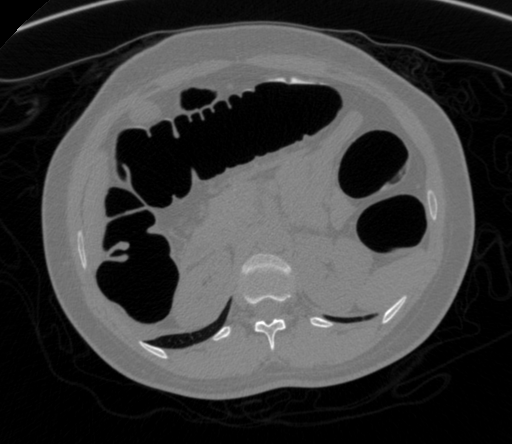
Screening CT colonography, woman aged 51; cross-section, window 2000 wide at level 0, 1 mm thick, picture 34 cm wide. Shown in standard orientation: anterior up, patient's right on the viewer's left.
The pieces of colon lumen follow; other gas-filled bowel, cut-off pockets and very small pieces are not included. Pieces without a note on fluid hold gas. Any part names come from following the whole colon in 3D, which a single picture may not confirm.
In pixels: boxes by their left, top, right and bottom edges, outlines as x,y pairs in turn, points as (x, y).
The fluid lies against the anterior wall of the bowel, so the patient is prone (face down).
Height: about 12 cm above the top of the iliac crests. 5 separate pieces of colon lumen.
Hepatic flexure, on the patient's right, at (l=97, t=211, r=177, b=322): 4.0 cm wide. Transverse colon running into the hepatic flexure, on the patient's right, at (l=106, t=188, r=142, b=215): 1.5 cm wide. Transverse colon, across the midline, at outline (271,78,322,82,339,96,340,106,333,118,313,133,303,133,300,139,226,166,210,177,201,178,192,166,187,192,182,196,173,193,170,202,161,207,148,204,136,191,130,168,124,162,120,163,124,176,120,174,117,144,124,131,143,130,150,138,151,128,166,121,177,139,177,117,186,116,190,123,192,115,198,114,203,121,204,110,214,113,219,102,231,109,231,96,241,98,245,92,253,93): 4.3 cm wide, a little fluid, tagged (210 HU), up to 5 mm deep, fluid at (l=267, t=78, r=322, b=85). Transverse colon near the splenic flexure, on the patient's left, at (l=339, t=131, r=406, b=197): 3.4 cm wide. Descending colon near the splenic flexure, on the patient's left, at (l=357, t=195, r=425, b=251): 3.3 cm wide.
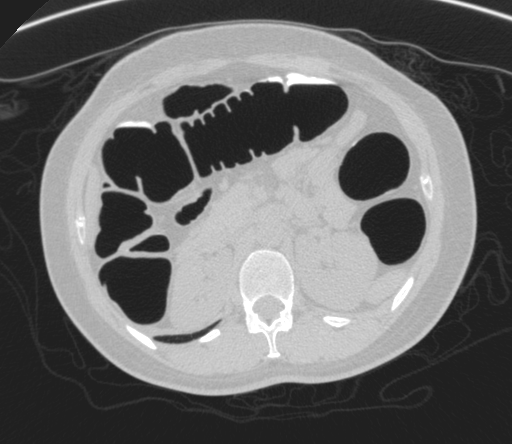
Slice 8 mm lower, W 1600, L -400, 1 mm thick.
Colon lumen: 7 pieces.
Hepatic flexure, on the patient's right, at outline (110,192,128,195,141,201,145,206,142,211,149,216,151,223,140,232,122,240,112,253,101,256,97,253,96,242,102,230,100,224,104,204,102,195): 2.9 cm wide. Hepatic flexure, on the patient's right, at (l=100, t=257, r=170, b=323): 3.6 cm wide. Transverse colon, on the patient's right, at (l=103, t=121, r=192, b=201): 3.4 cm wide, 5% of it is fluid, tagged (360 HU), up to 6 mm deep, fluid at (l=118, t=121, r=149, b=129). Hepatic flexure, on the patient's right, at outline (153,236,165,237,168,243,167,248,164,250,153,251,143,249,131,249): 1.0 cm wide. Transverse colon, across the midline, at outline (293,73,335,82,346,98,343,113,310,139,300,139,300,129,293,124,291,140,279,150,262,150,256,155,250,147,248,161,226,166,220,160,220,168,211,164,210,172,201,175,182,124,193,127,199,120,204,125,204,116,209,114,213,118,220,104,230,113,228,100,234,97,240,101,242,93,253,96,252,87,265,78,283,78,281,88,286,94,290,90,288,75): 3.8 cm wide, 5% of it is fluid, contrast-tagged, about 570 HU, up to 9 mm deep, fluid at (l=288, t=73, r=336, b=86) and (l=260, t=77, r=284, b=84). Transverse colon, on the patient's left, at (l=339, t=133, r=408, b=199): 3.8 cm wide. Descending colon, on the patient's left, at (l=361, t=199, r=424, b=263): 3.7 cm wide.
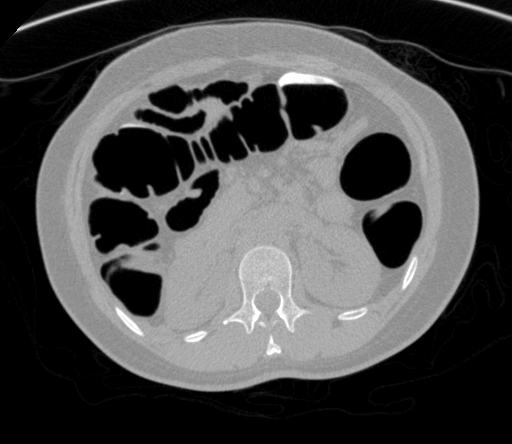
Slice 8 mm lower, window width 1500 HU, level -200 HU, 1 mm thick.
7 separate pieces of colon lumen.
Hepatic flexure, on the patient's right, at (l=89, t=199, r=157, b=252): 2.8 cm wide. Transverse colon near the hepatic flexure, on the patient's right, at (l=93, t=123, r=193, b=197): 3.9 cm wide, a little fluid, contrast-tagged, about 230 HU, up to 4 mm deep, fluid at (l=123, t=123, r=140, b=128). Ascending colon near the hepatic flexure, on the patient's right, at (l=109, t=270, r=160, b=315): 2.5 cm wide. Transverse colon, near the midline, at outline (267,85,275,87,278,113,287,134,284,140,276,148,268,150,261,150,254,143,252,150,238,132,246,154,241,158,229,154,227,161,221,160,210,134,224,119,231,122,234,119,232,108,240,109,245,99,252,102,255,90): 2.9 cm wide. Transverse colon, on the patient's left, at (l=280, t=73, r=346, b=138): 3.3 cm wide, fluid fills about 20%, contrast-tagged, about 570 HU, up to 11 mm deep, fluid at (l=280, t=73, r=339, b=88). Transverse colon, on the patient's left, at (l=340, t=133, r=409, b=199): 3.9 cm wide. Descending colon, on the patient's left, at (l=363, t=202, r=420, b=267): 2.9 cm wide.